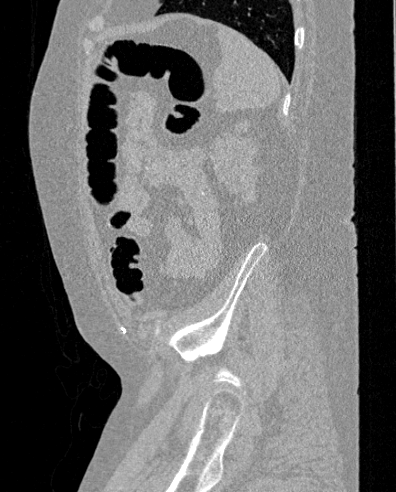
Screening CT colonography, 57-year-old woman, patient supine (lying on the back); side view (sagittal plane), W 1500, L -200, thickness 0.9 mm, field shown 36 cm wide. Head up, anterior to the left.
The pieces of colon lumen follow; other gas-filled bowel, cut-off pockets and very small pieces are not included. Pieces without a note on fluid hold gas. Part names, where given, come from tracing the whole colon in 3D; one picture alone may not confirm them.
In pixels: boxes by their left, top, right and bottom edges, outlines as x,y pairs in turn, points as (x, y).
The plane lies 11 cm left of the midline. Colon lumen: 5 pieces.
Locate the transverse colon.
(l=86, t=84, r=116, b=202), 2.5 cm wide.
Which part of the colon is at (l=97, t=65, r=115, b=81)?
Splenic flexure, 0.9 cm wide.
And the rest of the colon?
Descending colon running into the splenic flexure, outline (116,41,171,47,186,53,200,69,202,93,194,100,175,97,169,86,171,72,168,68,159,77,152,76,149,71,143,75,122,72,116,56,105,55,108,47), 3.0 cm wide.
Sigmoid-descending junction, (l=111, t=237, r=142, b=294), 2.1 cm wide.
Descending colon, outline (177,105,193,108,198,111,199,115,190,127,181,132,172,131,167,128,166,125,169,115,175,119,182,118,184,116,182,113,176,110,175,107), 1.3 cm wide.